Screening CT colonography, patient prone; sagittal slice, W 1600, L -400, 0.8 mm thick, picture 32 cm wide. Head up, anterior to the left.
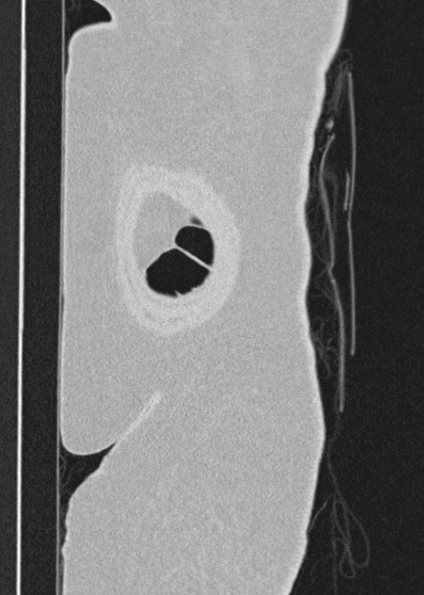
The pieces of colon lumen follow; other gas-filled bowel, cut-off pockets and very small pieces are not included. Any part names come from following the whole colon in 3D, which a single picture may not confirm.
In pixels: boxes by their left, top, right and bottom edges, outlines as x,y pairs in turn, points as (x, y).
The plane lies 16 cm left of the midline. 2 separate pieces of colon lumen.
Transverse colon at (l=147, t=250, r=207, b=294): 2.8 cm wide, filled with gas. Transverse colon at (l=176, t=226, r=212, b=263): 2.0 cm wide, gas only.